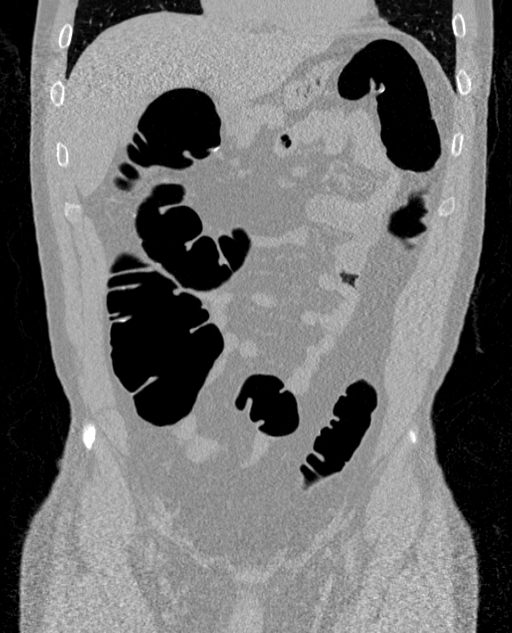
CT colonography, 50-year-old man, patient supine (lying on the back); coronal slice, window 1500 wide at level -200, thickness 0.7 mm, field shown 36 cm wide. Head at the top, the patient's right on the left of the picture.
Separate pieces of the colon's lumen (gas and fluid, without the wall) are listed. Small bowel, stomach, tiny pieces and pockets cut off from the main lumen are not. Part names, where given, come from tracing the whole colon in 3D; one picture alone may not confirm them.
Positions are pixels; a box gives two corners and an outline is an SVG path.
Colon lumen: 11 pieces.
| Part | Side | Place | Width | Content |
| --- | --- | --- | --- | --- |
| cecum near the ascending colon | on the patient's right | x1=107 y1=272 x2=222 y2=425 | 4.8 cm | filled with gas |
| ascending colon | on the patient's right | outline M123 256H130L134 258L137 262L144 265L143 267H135L113 271V266Z | 0.9 cm | gas-filled, no fluid |
| ascending colon near the hepatic flexure | on the patient's right | x1=121 y1=164 x2=137 y2=178 | 0.7 cm | gas-filled, no fluid |
| hepatic flexure | on the patient's right | x1=128 y1=89 x2=220 y2=167 | 4.3 cm | filled with gas |
| transverse colon | on the patient's right | outline M161 184H178L183 194L179 202L158 206L160 215L170 208L185 206L192 209L201 223L199 234L184 242L185 251L201 237H208L214 242L217 263L231 271L219 285L208 289L185 287L145 251L144 240L137 230V216L140 206Z | 3.0 cm | no fluid |
| transverse colon | near the midline | outline M235 230L243 231L249 241L247 251L241 264L238 268L233 270L222 251L219 243V238L226 236L233 239V231Z | 1.6 cm | gas-filled, no fluid |
| sigmoid colon | near the midline | outline M258 375L277 378L283 385L278 393L287 391L294 397L298 421L290 433L271 435L260 429L265 420L251 419L253 404L251 396L246 398L242 409L237 407V398L247 379Z | 2.4 cm | filled with gas |
| sigmoid colon | on the patient's left | x1=301 y1=466 x2=316 y2=481 | 0.6 cm | filled with gas |
| sigmoid colon near the descending colon | on the patient's left | outline M362 380L375 393L376 402L369 413V424L341 468L326 475L319 474L307 461L310 454L321 462L325 461L324 455L314 449L316 438L321 435L323 428H333L331 420H340L333 411L335 404L340 396L348 394V387Z | 2.4 cm | no fluid |
| descending colon running into the splenic flexure | on the patient's left | outline M377 40L398 43L414 61L424 84L440 149L427 170L403 169L387 155L378 113L377 97L386 89L381 81L376 89L377 84L370 76L369 89L361 97L350 99L340 95L338 82L343 69L359 51Z | 3.8 cm | filled with gas |
| descending colon | on the patient's left | outline M415 198L419 199L418 203L425 211L418 219L424 229L412 236L402 237L395 235L394 232L389 229L392 215L401 208L406 207L410 200H414Z | 1.9 cm | gas only |